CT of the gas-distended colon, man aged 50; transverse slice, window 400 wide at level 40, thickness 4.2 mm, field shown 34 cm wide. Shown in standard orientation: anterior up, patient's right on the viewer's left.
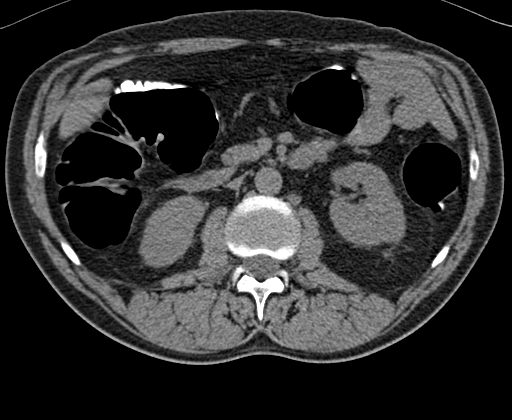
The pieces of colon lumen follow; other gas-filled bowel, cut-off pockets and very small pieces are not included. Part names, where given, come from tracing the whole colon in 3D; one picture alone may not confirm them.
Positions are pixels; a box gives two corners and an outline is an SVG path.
The fluid lies against the anterior wall of the bowel, so the patient is prone.
The slice lies about 9 cm above the top of the iliac crests. 5 separate pieces of colon lumen.
1. Right colic (hepatic) flexure, on the patient's right: x1=58 y1=134 x2=140 y2=182; 2.7 cm wide; gas-filled, no fluid.
2. Ascending colon near the right colic (hepatic) flexure, on the patient's right: x1=61 y1=188 x2=138 y2=246; 3.5 cm wide; no fluid.
3. Transverse colon, on the patient's right: outline M126 81L182 85L185 90L206 97L216 130L194 167L181 170L173 166L174 159H162L158 149L166 139L163 131H157L150 143L144 134L135 137L111 104Z; 3.4 cm wide; about 10% fluid, contrast-tagged, about 530 HU, up to 11 mm deep, fluid at x1=116 y1=81 x2=184 y2=96.
4. Transverse colon, on the patient's left: x1=295 y1=71 x2=361 y2=131; 3.2 cm wide; no fluid.
5. Descending colon, on the patient's left: x1=404 y1=155 x2=453 y2=204; 2.7 cm wide; filled with gas.